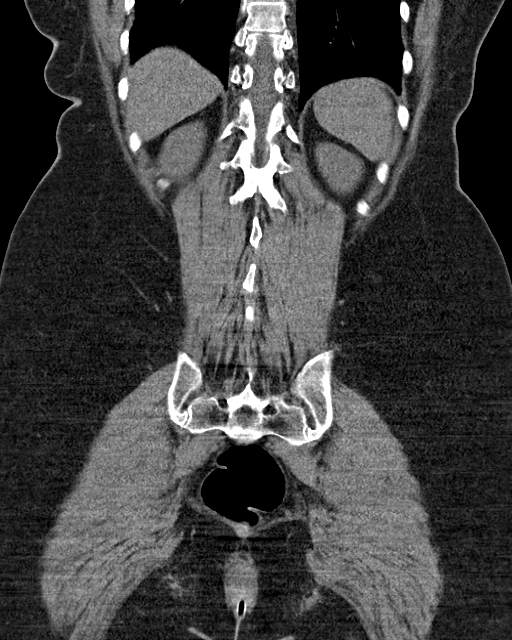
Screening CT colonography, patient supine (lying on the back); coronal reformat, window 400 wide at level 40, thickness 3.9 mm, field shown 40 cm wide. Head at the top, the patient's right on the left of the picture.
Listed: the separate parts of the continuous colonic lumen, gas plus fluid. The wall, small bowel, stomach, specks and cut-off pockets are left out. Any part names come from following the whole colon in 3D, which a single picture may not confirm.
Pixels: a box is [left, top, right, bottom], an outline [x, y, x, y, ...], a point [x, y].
One piece of colon lumen.
1. Rectum, near the midline: [203, 447, 283, 519]; 4.1 cm wide; filled with gas.